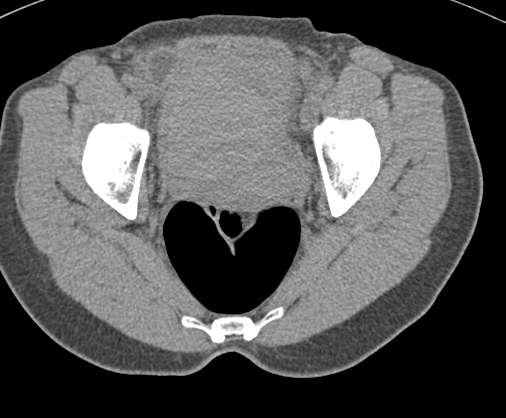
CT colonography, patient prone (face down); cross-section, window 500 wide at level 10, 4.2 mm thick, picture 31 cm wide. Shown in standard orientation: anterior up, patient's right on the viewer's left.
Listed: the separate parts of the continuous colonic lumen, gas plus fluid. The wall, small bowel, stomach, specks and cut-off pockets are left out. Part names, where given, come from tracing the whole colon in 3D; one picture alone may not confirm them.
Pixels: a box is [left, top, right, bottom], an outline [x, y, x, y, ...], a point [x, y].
Level: about 10 cm below the top of the iliac crests. Colon lumen: 2 pieces.
1. Colonic loop, near the midline: outline [183, 203, 198, 207, 213, 223, 234, 259, 238, 257, 237, 244, 266, 213, 286, 210, 295, 216, 297, 241, 290, 259, 276, 284, 255, 305, 241, 311, 213, 309, 183, 279, 165, 237, 170, 213]; 3.3 cm wide; no fluid.
2. Colonic loop, near the midline: [221, 214, 237, 234]; 0.8 cm wide; no fluid.